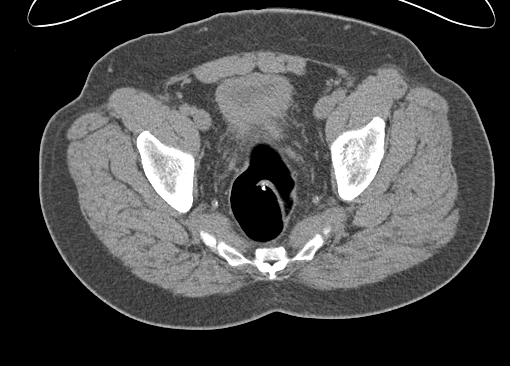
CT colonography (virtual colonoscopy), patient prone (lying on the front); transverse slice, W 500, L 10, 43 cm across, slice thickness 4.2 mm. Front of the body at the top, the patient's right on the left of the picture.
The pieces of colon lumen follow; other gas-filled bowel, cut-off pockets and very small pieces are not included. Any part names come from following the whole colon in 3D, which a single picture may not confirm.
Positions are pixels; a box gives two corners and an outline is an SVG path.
Height: about 11 cm below the top of the iliac crests. The open lumen of the colon shows in one place.
1. Rectum near the sigmoid colon, near the midline: outline M261 151H266L280 161L292 183L283 193L269 177H262L252 185L254 189L259 187L263 192L269 189L278 208L280 228L265 239L254 238L246 232L235 215L231 201L234 183L250 168L255 156Z; 3.5 cm wide; gas-filled, no fluid.